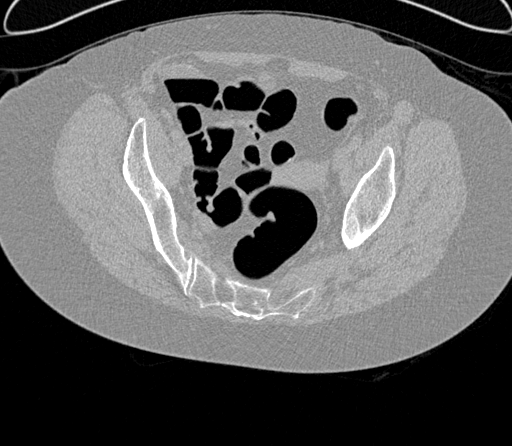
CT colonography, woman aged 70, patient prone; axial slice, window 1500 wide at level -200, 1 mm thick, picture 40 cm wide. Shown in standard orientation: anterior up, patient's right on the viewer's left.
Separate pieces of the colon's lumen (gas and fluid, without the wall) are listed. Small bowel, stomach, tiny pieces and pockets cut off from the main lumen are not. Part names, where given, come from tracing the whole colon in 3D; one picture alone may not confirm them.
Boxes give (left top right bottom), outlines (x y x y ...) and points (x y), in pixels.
Level: about 10 cm below the top of the iliac crests. 3 separate pieces of colon lumen.
1. Loop of colon, near the midline: outline (272 187 294 190 306 196 315 210 316 224 305 242 272 271 250 277 236 267 234 250 241 239 254 238 254 230 262 223 276 221 271 210 257 216 250 209 253 199); 3.2 cm wide; no fluid.
2. Loop of colon, on the patient's left: (272 141 294 163); 1.4 cm wide; no fluid.
3. Loop of colon, on the patient's left: (325 98 356 129); 1.9 cm wide; gas-filled, no fluid.